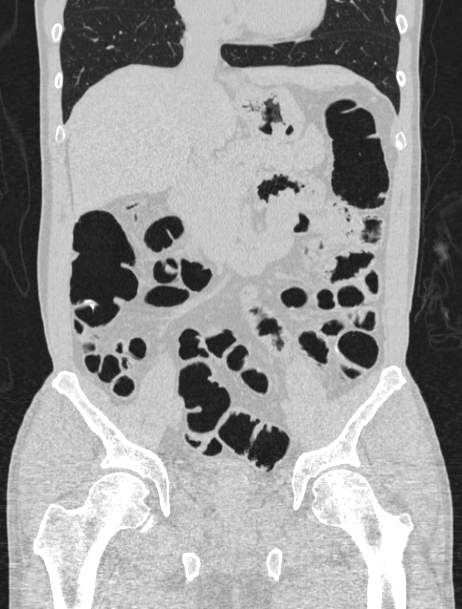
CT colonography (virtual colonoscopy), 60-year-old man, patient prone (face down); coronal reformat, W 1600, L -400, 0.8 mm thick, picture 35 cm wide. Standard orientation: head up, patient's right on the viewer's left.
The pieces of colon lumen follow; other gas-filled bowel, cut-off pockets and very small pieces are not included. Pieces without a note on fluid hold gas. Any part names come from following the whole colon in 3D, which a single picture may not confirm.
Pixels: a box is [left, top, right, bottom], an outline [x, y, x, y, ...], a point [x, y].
The open lumen of the colon shows in 7 places.
1. Loop of colon, on the patient's right: [70, 211, 137, 326]; 3.7 cm wide; gas-filled; some tagged residue lies along the wall.
2. Loop of colon, on the patient's right: outline [168, 216, 173, 216, 179, 219, 182, 226, 182, 231, 177, 237, 174, 237, 170, 230, 166, 228, 165, 231, 171, 239, 171, 243, 166, 247, 162, 246, 160, 250, 156, 251, 147, 245, 145, 235, 147, 230, 154, 223]; 1.7 cm wide.
3. Loop of colon, near the midline: outline [198, 363, 203, 363, 209, 370, 210, 375, 206, 379, 211, 383, 217, 383, 218, 387, 223, 387, 229, 398, 227, 407, 213, 427, 204, 432, 195, 431, 188, 421, 188, 414, 200, 413, 202, 407, 199, 404, 192, 407, 186, 406, 184, 397, 179, 393, 181, 371, 189, 365]; 2.2 cm wide.
4. Loop of colon, near the midline: outline [240, 414, 249, 416, 248, 420, 250, 422, 255, 422, 256, 420, 259, 421, 251, 430, 248, 439, 250, 446, 245, 449, 244, 448, 242, 453, 237, 453, 233, 447, 221, 438, 219, 431, 230, 416, 238, 416]; 2.2 cm wide.
5. Loop of colon, on the patient's left: outline [265, 425, 264, 430, 266, 433, 270, 433, 272, 427, 276, 427, 279, 433, 284, 433, 288, 438, 283, 455, 276, 460, 268, 470, 270, 466, 269, 464, 264, 465, 261, 463, 259, 466, 256, 464, 258, 460, 254, 456, 251, 457, 251, 459, 248, 457, 249, 449, 252, 447, 253, 442]; 2.3 cm wide.
6. Loop of colon, on the patient's left: [326, 100, 388, 208]; 4.0 cm wide.
7. Loop of colon, on the patient's left: [338, 332, 377, 368]; 2.3 cm wide.